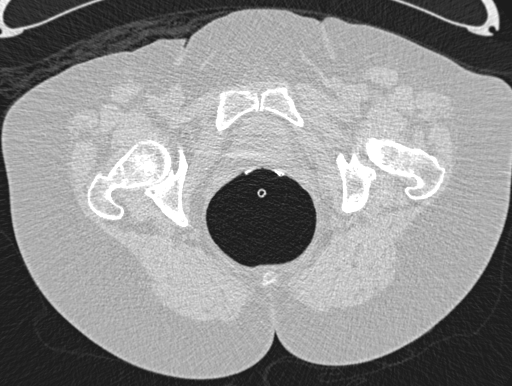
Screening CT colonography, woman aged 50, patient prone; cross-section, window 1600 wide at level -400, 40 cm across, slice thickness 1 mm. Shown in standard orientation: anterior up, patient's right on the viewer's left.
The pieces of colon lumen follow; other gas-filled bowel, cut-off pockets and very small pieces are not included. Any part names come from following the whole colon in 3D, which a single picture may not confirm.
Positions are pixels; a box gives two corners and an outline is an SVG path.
Level: about 15 cm below the top of the iliac crests. The open lumen of the colon shows in one place.
1. Rectum, across the midline: x1=206 y1=169 x2=315 y2=265; 7.0 cm wide; gas-filled; some tagged residue lies along the wall.